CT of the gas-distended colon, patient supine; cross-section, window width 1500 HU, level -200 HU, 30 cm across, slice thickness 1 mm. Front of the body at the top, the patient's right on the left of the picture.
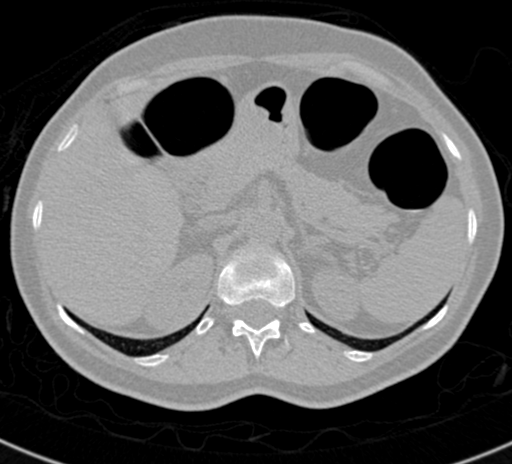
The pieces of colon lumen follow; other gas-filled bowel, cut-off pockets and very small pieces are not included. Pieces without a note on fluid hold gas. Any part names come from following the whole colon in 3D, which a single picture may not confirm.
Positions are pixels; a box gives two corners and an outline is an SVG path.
The slice lies about 13 cm above the top of the iliac crests. Colon lumen: 4 pieces.
Transverse colon running into the hepatic flexure, on the patient's right, at outline M136 123H138L142 127L156 147V154L143 156L133 150L126 141L125 137L128 138L130 136L129 131L132 128V126Z: 1.2 cm wide. Transverse colon near the hepatic flexure, on the patient's right, at x1=144 y1=78 x2=233 y2=155: 4.1 cm wide. Transverse colon, on the patient's left, at x1=300 y1=78 x2=376 y2=150: 3.8 cm wide. Descending colon near the splenic flexure, on the patient's left, at x1=369 y1=129 x2=446 y2=208: 4.0 cm wide.
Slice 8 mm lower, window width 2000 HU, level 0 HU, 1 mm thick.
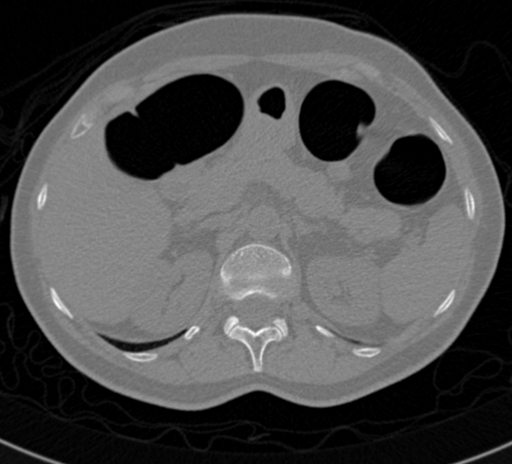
The open lumen of the colon shows in 3 places.
Transverse colon near the hepatic flexure, on the patient's right, at x1=106 y1=75 x2=242 y2=178: 4.6 cm wide. Transverse colon, on the patient's left, at x1=300 y1=81 x2=374 y2=160: 3.4 cm wide. Descending colon near the splenic flexure, on the patient's left, at x1=374 y1=135 x2=444 y2=203: 3.6 cm wide.
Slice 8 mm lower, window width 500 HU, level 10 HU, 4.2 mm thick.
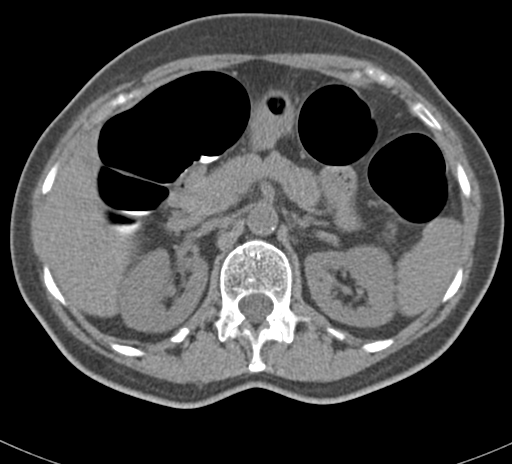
4 separate pieces of colon lumen.
Transverse colon near the hepatic flexure, on the patient's right, at x1=99 y1=73 x2=248 y2=181: 4.9 cm wide, a little fluid, contrast-tagged, about 690 HU, up to 5 mm deep, fluid at x1=201 y1=153 x2=216 y2=161. Transverse colon running into the hepatic flexure, on the patient's right, at outline M105 169L126 178L164 188L166 193L151 207L130 209L114 206L104 197L101 187V174Z: 1.8 cm wide, gas, with bright residue at its wall. Transverse colon, on the patient's left, at x1=299 y1=87 x2=374 y2=163: 3.9 cm wide. Descending colon near the splenic flexure, on the patient's left, at x1=369 y1=135 x2=444 y2=220: 3.9 cm wide.